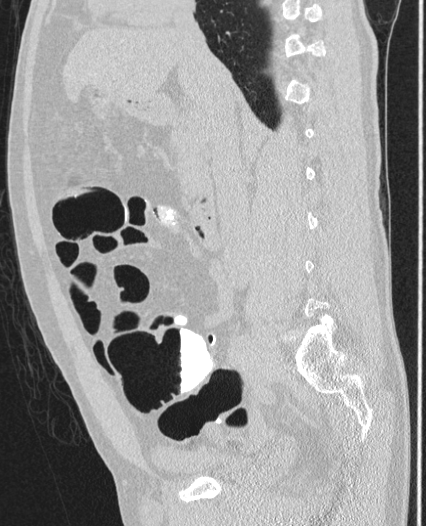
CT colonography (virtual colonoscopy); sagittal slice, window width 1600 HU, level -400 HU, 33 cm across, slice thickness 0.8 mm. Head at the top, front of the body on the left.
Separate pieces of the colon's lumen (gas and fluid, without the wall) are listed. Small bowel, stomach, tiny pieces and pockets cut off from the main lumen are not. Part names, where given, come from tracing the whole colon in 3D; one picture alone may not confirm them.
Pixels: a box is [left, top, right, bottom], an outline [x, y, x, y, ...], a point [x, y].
Position: supine (face up), as the fluid layers on the posterior side.
The plane lies 3 cm right of the midline. 5 separate pieces of colon lumen.
| Part | Place | Width | Content |
| --- | --- | --- | --- |
| transverse colon | [53, 187, 123, 239] | 3.2 cm | gas-filled; some tagged residue lies along the wall |
| cecum near the ascending colon | [108, 328, 211, 411] | 4.4 cm | 25% of it is fluid, contrast-tagged, about 980 HU, up to 27 mm deep, fluid at [177, 328, 211, 392] |
| cecum-ascending junction | [114, 312, 138, 331] | 1.4 cm | gas-filled, no fluid |
| sigmoid colon | outline [218, 369, 235, 371, 238, 375, 239, 402, 219, 412, 214, 420, 206, 421, 197, 434, 182, 439, 164, 434, 158, 424, 161, 414, 171, 405, 196, 396] | 2.8 cm | gas, with bright residue at its wall |
| sigmoid colon near the rectum | [226, 408, 246, 425] | 1.1 cm | filled with gas |